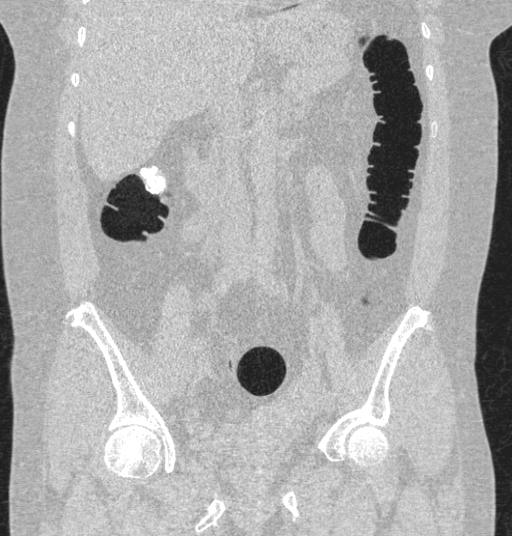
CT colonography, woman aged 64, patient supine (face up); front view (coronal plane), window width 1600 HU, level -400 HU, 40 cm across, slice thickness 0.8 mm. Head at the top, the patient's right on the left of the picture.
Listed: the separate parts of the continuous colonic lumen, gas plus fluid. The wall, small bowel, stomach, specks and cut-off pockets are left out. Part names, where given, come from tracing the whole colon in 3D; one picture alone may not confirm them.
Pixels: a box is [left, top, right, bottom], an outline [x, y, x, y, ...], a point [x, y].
Colon lumen: 4 pieces.
Colon, on the patient's right, at [101, 166, 168, 241]: 3.1 cm wide, fluid fills about 20%, tagged bright, near 840 HU, fluid at [139, 167, 168, 197]. Colon, near the midline, at [238, 347, 285, 394]: 3.4 cm wide, gas only. Colon, on the patient's left, at [359, 221, 395, 257]: 2.5 cm wide, filled with gas. Colon, on the patient's left, at [363, 35, 421, 225]: 3.2 cm wide, gas-filled, no fluid.